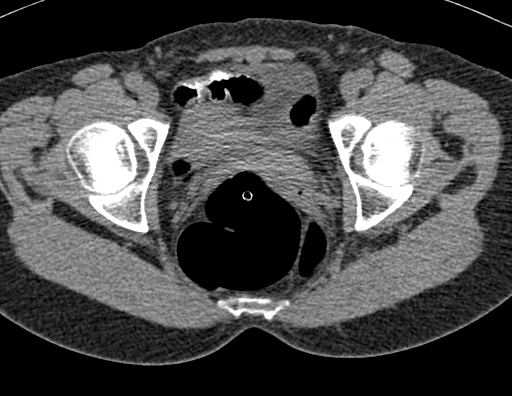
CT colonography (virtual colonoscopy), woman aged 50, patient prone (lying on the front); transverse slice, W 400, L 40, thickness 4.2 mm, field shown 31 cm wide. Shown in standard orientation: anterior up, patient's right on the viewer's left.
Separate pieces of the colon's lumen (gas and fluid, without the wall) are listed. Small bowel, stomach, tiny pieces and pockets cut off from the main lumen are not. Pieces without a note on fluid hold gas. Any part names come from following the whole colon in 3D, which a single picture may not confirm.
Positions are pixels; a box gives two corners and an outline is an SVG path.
Height: about 12 cm below the iliac crests. 3 separate pieces of colon lumen.
1. Rectum near the sigmoid colon, near the midline: x1=178 y1=181 x2=297 y2=288; 3.7 cm wide.
2. Sigmoid colon, on the patient's left: x1=293 y1=103 x2=310 y2=122; 0.8 cm wide.
3. Sigmoid colon, on the patient's left: outline M313 229H316L320 233L323 240V247L319 257L310 266L305 267L303 264L304 253Z; 1.0 cm wide.
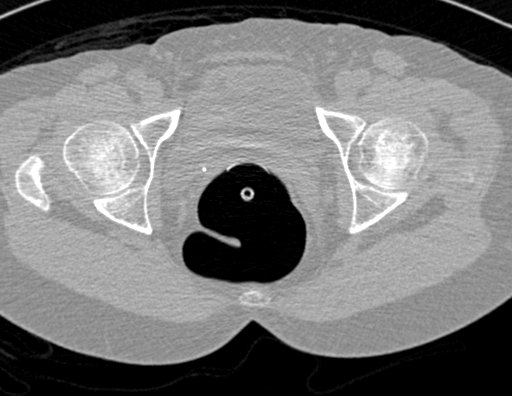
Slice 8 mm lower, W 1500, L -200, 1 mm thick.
The open lumen of the colon shows in one place.
1. Rectum near the sigmoid colon, near the midline: x1=183 y1=165 x2=305 y2=281; 4.3 cm wide; gas-filled; some tagged residue lies along the wall.
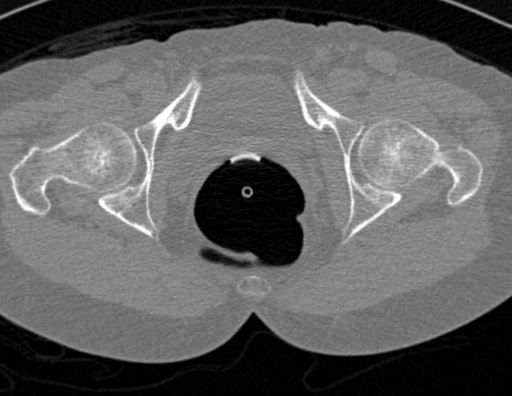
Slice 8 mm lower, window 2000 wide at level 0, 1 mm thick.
Colon lumen: one piece.
1. Rectum, near the midline: x1=195 y1=152 x2=303 y2=264; 5.3 cm wide; under 5% fluid, tagged (560 HU), up to 8 mm deep, fluid at x1=230 y1=152 x2=255 y2=164.